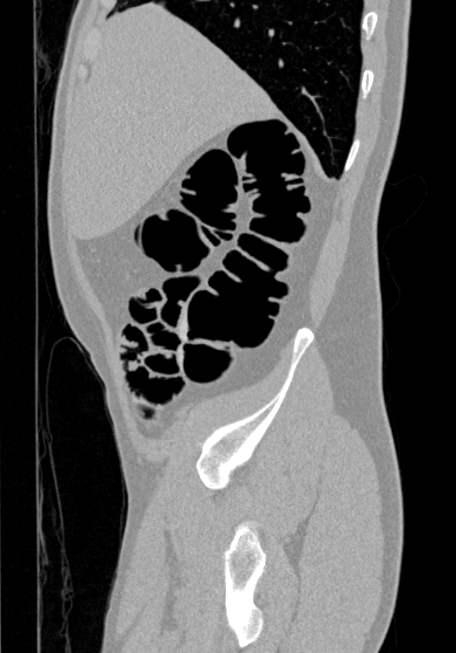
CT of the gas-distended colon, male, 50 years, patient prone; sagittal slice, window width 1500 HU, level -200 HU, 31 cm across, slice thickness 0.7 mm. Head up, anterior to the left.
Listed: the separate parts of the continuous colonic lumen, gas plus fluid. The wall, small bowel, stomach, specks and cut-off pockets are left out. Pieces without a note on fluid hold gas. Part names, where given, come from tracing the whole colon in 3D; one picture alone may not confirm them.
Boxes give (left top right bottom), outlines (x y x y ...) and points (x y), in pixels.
The plane lies 11 cm right of the midline. Colon lumen: 6 pieces.
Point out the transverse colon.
(142 209 207 270), 3.0 cm wide; (181 150 236 230), 3.0 cm wide; (202 226 219 245), 0.4 cm wide.
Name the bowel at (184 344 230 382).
Cecum, 2.5 cm wide.
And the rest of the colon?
Cecum near the ascending colon, outline (242 234 253 235 287 256 285 267 273 275 276 281 285 284 286 294 267 297 268 302 278 304 277 313 267 315 273 321 267 335 253 347 241 347 232 338 227 341 182 337 179 332 194 295 203 290 214 296 220 294 209 285 216 271 242 282 223 262 232 250 264 271 272 269 238 244), 3.8 cm wide, under 5% fluid, tagged bright, near 210 HU, up to 8 mm deep, fluid at (179 317 189 338).
Hepatic flexure running into the ascending colon, outline (267 121 285 125 283 134 292 133 298 144 290 153 300 152 304 160 300 175 286 171 279 174 284 181 301 179 302 182 286 184 285 189 303 186 302 194 308 200 308 211 295 213 304 226 297 240 278 240 250 228 253 219 266 215 253 208 261 193 258 187 244 189 244 184 257 180 247 171 247 151 237 157 228 148 228 138 238 126), 3.0 cm wide.